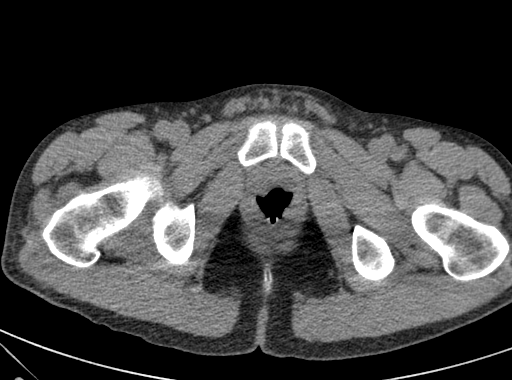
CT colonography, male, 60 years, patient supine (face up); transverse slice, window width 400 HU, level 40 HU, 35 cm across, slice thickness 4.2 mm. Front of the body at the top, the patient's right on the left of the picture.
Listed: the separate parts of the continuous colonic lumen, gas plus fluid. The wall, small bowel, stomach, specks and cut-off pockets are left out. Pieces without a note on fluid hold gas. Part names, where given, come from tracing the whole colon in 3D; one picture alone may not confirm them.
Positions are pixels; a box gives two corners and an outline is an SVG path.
Level: about 18 cm below the top of the iliac crests. Colon lumen: one piece.
Rectum, near the midline, at outline M276 191H280L283 195L289 197L287 202L281 208L278 214L273 212L268 214L259 200H265L271 193Z: 1.2 cm wide.